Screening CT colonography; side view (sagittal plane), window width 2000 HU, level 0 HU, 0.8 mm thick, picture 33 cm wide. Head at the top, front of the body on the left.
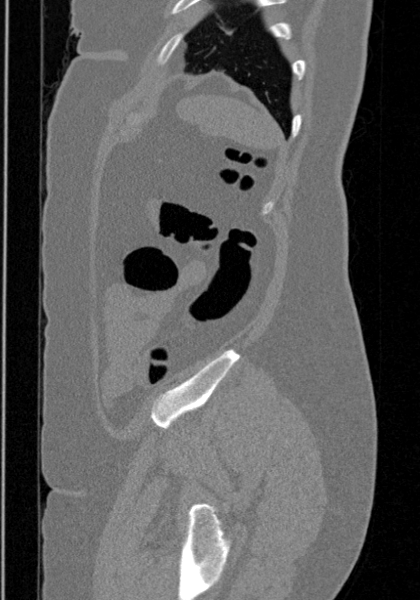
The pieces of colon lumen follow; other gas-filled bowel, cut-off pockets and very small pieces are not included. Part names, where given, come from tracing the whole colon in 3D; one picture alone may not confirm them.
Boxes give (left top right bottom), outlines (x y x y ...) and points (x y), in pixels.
Position: prone (lying on the front), as the fluid layers on the front side.
The plane lies 12 cm left of the midline. 8 separate pieces of colon lumen.
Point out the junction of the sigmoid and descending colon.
Outline (147 352 148 364 150 366 165 368 165 372 160 378 153 383 150 379 138 379 134 372 136 370 135 367 138 364 138 360 139 359 143 361 143 358), 1.3 cm wide, 60% of it is fluid, untagged (50 HU), up to 13 mm deep, fluid at (134 352 150 380); (151 349 166 358), 0.7 cm wide, gas-filled, no fluid.
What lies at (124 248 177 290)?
Transverse colon, 3.2 cm wide, no fluid.
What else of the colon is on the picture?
Transverse colon, (160 203 217 242), 2.1 cm wide, no fluid.
Descending colon, outline (232 229 247 231 255 240 252 246 241 241 237 243 250 254 247 262 250 273 247 287 235 304 221 316 198 319 190 308 208 290 220 268 220 249 229 239), 2.7 cm wide, no fluid.
Splenic flexure, (220 170 238 182), 0.9 cm wide, no fluid.
Splenic flexure, (226 148 250 163), 0.7 cm wide, gas-filled, no fluid.
Splenic flexure, (241 176 252 188), 0.8 cm wide, gas only.